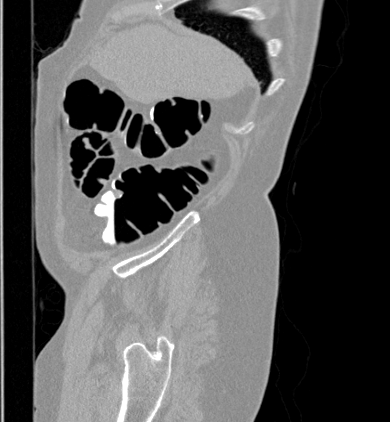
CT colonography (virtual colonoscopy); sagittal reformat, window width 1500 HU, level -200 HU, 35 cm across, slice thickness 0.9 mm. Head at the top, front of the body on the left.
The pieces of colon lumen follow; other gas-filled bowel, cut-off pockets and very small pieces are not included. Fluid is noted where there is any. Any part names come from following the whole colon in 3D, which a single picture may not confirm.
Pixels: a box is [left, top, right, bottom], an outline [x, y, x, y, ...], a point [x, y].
The fluid lies against the anterior wall of the bowel, so the patient is prone (face down).
The plane lies 13 cm right of the midline. The open lumen of the colon shows in 7 places.
| Part | Place | Width | Content |
| --- | --- | --- | --- |
| transverse colon | [64, 79, 123, 131] | 3.3 cm | gas |
| cecum near the ascending colon | outline [147, 165, 159, 174, 163, 169, 191, 166, 207, 178, 200, 182, 186, 171, 197, 192, 181, 185, 191, 197, 185, 206, 176, 210, 161, 192, 156, 193, 172, 212, 167, 222, 157, 220, 153, 230, 143, 233, 126, 218, 137, 238, 105, 241, 102, 235, 108, 218, 95, 214, 95, 207, 104, 203, 102, 196, 113, 190, 114, 180, 124, 183, 119, 176, 124, 172, 134, 168, 140, 174, 140, 167] | 3.8 cm | about 15% fluid, tagged (850 HU), fluid at [94, 191, 123, 242] |
| transverse colon | [121, 110, 130, 129] | 0.5 cm | gas |
| transverse colon near the hepatic flexure | [127, 114, 141, 147] | 1.0 cm | gas |
| transverse colon running into the hepatic flexure | [141, 125, 165, 157] | 1.9 cm | gas |
| hepatic flexure | [154, 97, 200, 147] | 2.6 cm | gas, with bright residue at its wall |
| hepatic flexure | [201, 101, 209, 121] | 0.7 cm | gas |